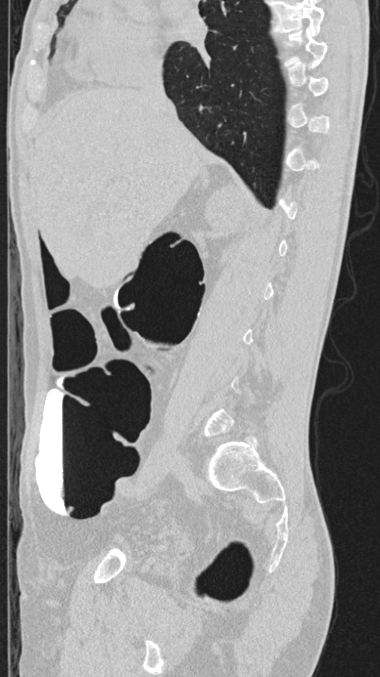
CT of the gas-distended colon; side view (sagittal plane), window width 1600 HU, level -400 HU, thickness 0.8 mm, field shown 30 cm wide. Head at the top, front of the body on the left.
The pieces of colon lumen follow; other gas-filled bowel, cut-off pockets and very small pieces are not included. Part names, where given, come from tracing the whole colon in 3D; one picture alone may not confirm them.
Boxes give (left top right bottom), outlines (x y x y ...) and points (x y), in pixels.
The fluid lies against the anterior wall of the bowel, so the patient is prone.
The plane lies 3 cm right of the midline. 5 separate pieces of colon lumen.
Colonic loop at (35 359 150 518): 6.4 cm wide, about 20% fluid, tagged (910 HU), up to 25 mm deep, fluid at (35 378 66 514). Colonic loop at outline (39 237 51 256 58 272 68 283 67 298 64 302 52 308 49 308 48 305 41 254 41 242): 1.8 cm wide, filled with gas. Colonic loop at (51 309 96 370): 3.2 cm wide, filled with gas. Colonic loop at (114 232 204 343): 5.2 cm wide, a little fluid, contrast-tagged, about 810 HU, up to 5 mm deep, fluid at (114 295 120 308). Rectum at (197 543 252 599): 3.3 cm wide, filled with gas.